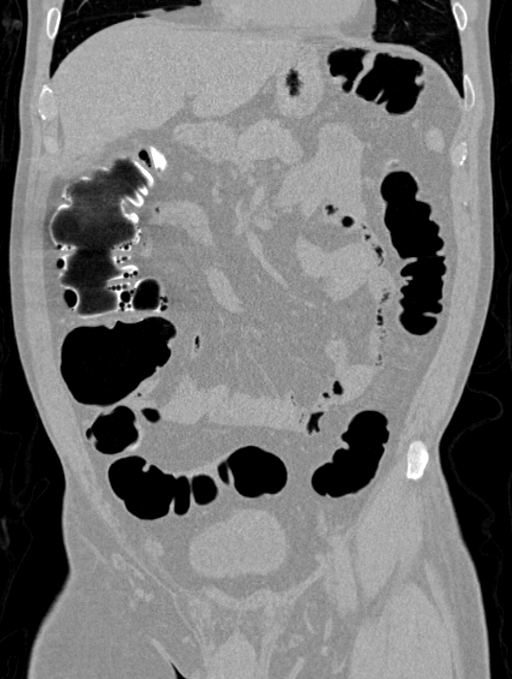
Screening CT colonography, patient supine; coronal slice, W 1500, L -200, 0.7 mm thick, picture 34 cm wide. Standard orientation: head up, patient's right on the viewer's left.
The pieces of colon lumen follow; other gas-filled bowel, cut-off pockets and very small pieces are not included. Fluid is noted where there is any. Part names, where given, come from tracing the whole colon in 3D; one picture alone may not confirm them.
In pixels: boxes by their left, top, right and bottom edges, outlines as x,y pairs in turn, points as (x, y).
Colon lumen: 12 pieces.
Ascending colon near the cecum, on the patient's right, at outline (142,150,152,183,140,205,120,206,136,219,139,235,126,249,108,252,128,256,112,267,134,266,136,273,103,285,132,288,152,279,165,308,79,316,60,283,59,275,68,270,57,265,76,250,58,248,53,220,60,207,72,203,63,195,68,184,122,160,143,161): 4.1 cm wide, gas, with bright residue at its wall. Cecum, on the patient's right, at (l=61, t=317, r=174, b=404): 5.0 cm wide. Sigmoid colon, on the patient's right, at outline (119,406,127,407,132,412,134,417,132,424,136,430,136,438,120,451,112,453,100,451,96,447,98,440,93,431,88,436,87,430,93,426,98,417,110,415): 2.4 cm wide. Sigmoid colon, on the patient's right, at (l=109, t=457, r=189, b=518): 3.1 cm wide. Right colic (hepatic) flexure running into the ascending colon, on the patient's right, at (l=149, t=147, r=166, b=167): 0.9 cm wide, filled with fluid, tagged (900 HU). Sigmoid colon, on the patient's right, at (l=192, t=476, r=216, b=504): 1.5 cm wide. Sigmoid colon, near the midline, at (l=219, t=463, r=227, b=481): 0.5 cm wide. Sigmoid colon near the rectum, near the midline, at (l=227, t=446, r=286, b=497): 2.9 cm wide. Sigmoid colon near the descending colon, on the patient's left, at outline (364,411,380,413,385,418,384,427,388,433,386,441,381,443,383,450,374,474,354,492,334,497,327,492,317,492,312,483,315,471,325,464,332,464,338,449,348,450,349,443,342,435,353,419): 2.6 cm wide. Transverse colon, on the patient's left, at outline (356,48,362,50,364,53,360,58,362,68,354,77,351,87,346,90,343,88,343,85,348,81,348,78,343,74,332,75,329,58,332,53,339,52,341,49,355,50): 1.7 cm wide. Left colic (splenic) flexure running into the transverse colon, on the patient's left, at outline (378,54,414,60,421,67,421,71,413,79,416,86,421,87,415,96,414,104,408,110,390,112,386,108,387,99,377,102,384,92,383,88,370,100,356,92,362,78,374,68): 2.4 cm wide. Descending colon, on the patient's left, at outline (394,172,408,173,413,179,414,200,427,204,427,218,438,227,436,235,442,242,434,252,443,257,441,296,436,300,441,308,436,313,422,312,423,316,435,318,435,322,420,334,410,332,401,321,405,309,401,288,413,279,411,274,401,272,418,257,400,255,385,223,388,202,381,187,387,175): 2.9 cm wide.